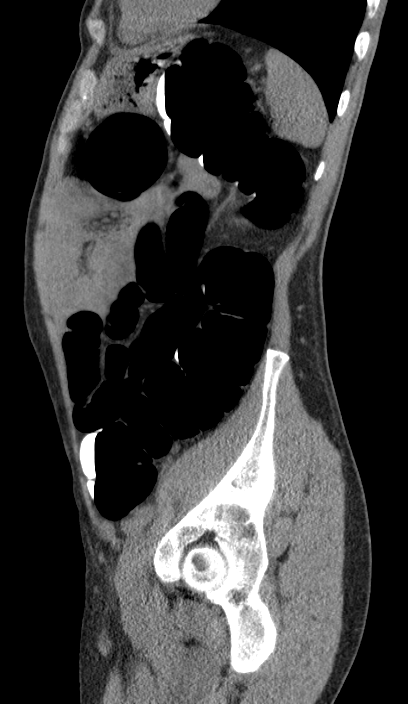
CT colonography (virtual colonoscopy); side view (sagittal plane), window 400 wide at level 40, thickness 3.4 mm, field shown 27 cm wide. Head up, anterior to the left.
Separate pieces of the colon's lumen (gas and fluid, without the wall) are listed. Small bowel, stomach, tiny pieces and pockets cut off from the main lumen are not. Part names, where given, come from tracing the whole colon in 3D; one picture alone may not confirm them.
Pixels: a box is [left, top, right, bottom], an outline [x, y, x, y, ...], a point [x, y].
The fluid lies against the front wall of the bowel, so the patient is prone (lying on the front).
The plane lies 8 cm left of the midline. Colon lumen: 4 pieces.
| Part | Place | Width | Content |
| --- | --- | --- | --- |
| sigmoid colon near the descending colon | outline [209, 312, 264, 329, 245, 383, 232, 380, 239, 391, 234, 403, 220, 408, 208, 427, 193, 421, 194, 433, 174, 435, 157, 419, 167, 448, 154, 455, 141, 445, 149, 460, 134, 461, 136, 468, 153, 469, 152, 484, 124, 514, 106, 515, 88, 489, 82, 442, 113, 424, 129, 428, 127, 411, 139, 398, 151, 399, 145, 389, 150, 374, 173, 365, 188, 377, 180, 345, 195, 330, 207, 334, 203, 322] | 3.7 cm | fluid fills about 5%, tagged bright, near 790 HU, up to 13 mm deep, fluid at [80, 432, 99, 498] |
| transverse colon | [85, 114, 165, 194] | 4.2 cm | gas only |
| descending colon running into the splenic flexure | outline [195, 44, 202, 44, 203, 51, 212, 45, 222, 46, 236, 56, 243, 78, 230, 86, 248, 88, 247, 104, 251, 107, 244, 113, 257, 114, 262, 123, 262, 129, 248, 138, 254, 141, 265, 137, 258, 150, 262, 151, 269, 141, 278, 141, 298, 158, 302, 169, 298, 203, 277, 223, 264, 223, 253, 215, 251, 206, 258, 197, 256, 190, 244, 190, 239, 178, 225, 175, 225, 168, 212, 172, 206, 167, 207, 146, 197, 155, 190, 155, 166, 130, 157, 104, 160, 77, 171, 68, 184, 68, 187, 51] | 5.0 cm | 5% of it is fluid, tagged (790 HU), up to 11 mm deep, fluid at [157, 74, 172, 132] |
| descending colon | [200, 249, 271, 322] | 3.5 cm | gas only |